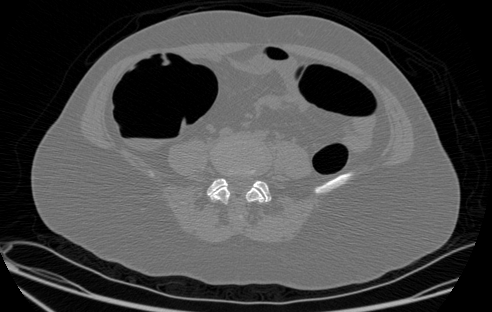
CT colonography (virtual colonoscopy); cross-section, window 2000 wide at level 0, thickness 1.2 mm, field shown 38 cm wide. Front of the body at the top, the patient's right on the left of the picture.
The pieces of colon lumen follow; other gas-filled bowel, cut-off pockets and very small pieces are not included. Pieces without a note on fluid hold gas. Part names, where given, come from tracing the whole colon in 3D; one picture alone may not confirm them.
Positions are pixels; a box gives two corners and an outline is an SVG path.
Patient supine: fluid settles along the back wall.
Level: at the top of the iliac crests. The open lumen of the colon shows in 3 places.
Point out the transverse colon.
On the patient's left, x1=299 y1=65 x2=375 y2=115, 3.2 cm wide.
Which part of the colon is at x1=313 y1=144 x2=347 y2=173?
Junction of the sigmoid and descending colon, 2.1 cm wide.
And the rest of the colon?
Ascending colon, on the patient's right, x1=113 y1=54 x2=217 y2=149, 5.6 cm wide, 5% of it is fluid, not tagged, about 20 HU, up to 10 mm deep, fluid at x1=122 y1=137 x2=167 y2=149.